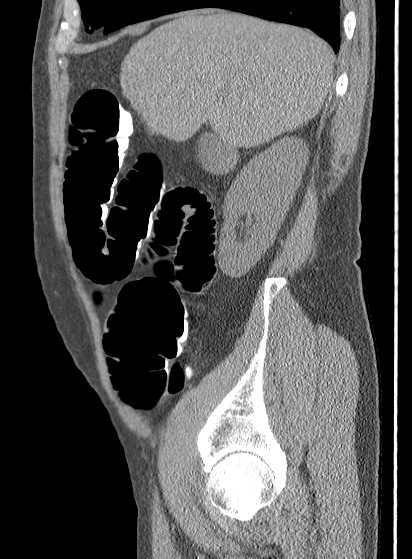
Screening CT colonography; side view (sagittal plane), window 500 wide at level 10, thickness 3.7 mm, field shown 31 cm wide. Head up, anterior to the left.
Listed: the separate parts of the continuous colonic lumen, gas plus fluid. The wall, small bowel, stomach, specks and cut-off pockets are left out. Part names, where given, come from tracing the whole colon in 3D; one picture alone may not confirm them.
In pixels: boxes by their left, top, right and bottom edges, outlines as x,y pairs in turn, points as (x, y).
Position: supine, as the fluid layers on the posterior side.
The plane lies 8 cm right of the midline. The open lumen of the colon shows in 5 places.
Transverse colon running into the hepatic flexure at outline (92,90,111,95,132,125,108,199,98,202,107,210,97,226,102,255,111,255,109,240,118,241,109,233,112,209,131,210,117,203,118,187,131,182,131,171,141,171,136,166,142,157,154,158,162,190,127,273,106,282,88,277,77,264,64,201,69,158,90,142,89,135,100,133,78,126,72,117): 3.4 cm wide, 5% of it is fluid, contrast-tagged, about 1220 HU, up to 13 mm deep, fluid at (l=115, t=107, r=132, b=165), (l=99, t=204, r=107, b=220), (l=147, t=211, r=152, b=229) and (l=136, t=239, r=144, b=247). Transverse colon at (l=70, t=128, r=79, b=142): 0.6 cm wide, gas-filled, no fluid. Cecum near the ascending colon at (l=104, t=278, r=187, b=405): 4.5 cm wide, under 5% fluid, contrast-tagged, about 630 HU, fluid at (l=173, t=310, r=187, b=353). Ascending colon at (l=159, t=264, r=171, b=277): 0.8 cm wide, filled with gas. Cecum at (l=169, t=366, r=183, b=391): 1.0 cm wide, filled with gas.